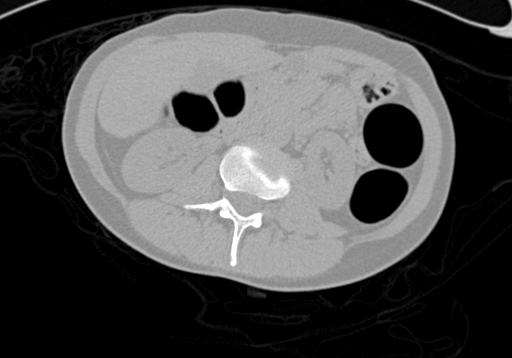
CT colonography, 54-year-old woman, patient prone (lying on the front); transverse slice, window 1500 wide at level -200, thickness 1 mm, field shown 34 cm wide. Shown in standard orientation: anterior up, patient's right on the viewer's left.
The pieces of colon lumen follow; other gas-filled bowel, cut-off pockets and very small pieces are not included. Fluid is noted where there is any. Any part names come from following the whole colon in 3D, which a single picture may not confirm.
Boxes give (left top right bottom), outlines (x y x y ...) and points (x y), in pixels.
The slice lies about 7 cm above the iliac crests. The open lumen of the colon shows in 4 places.
Hepatic flexure, on the patient's right, at (173 92 217 130): 2.2 cm wide. Hepatic flexure, near the midline, at (214 82 243 115): 1.8 cm wide. Descending colon, on the patient's left, at (350 169 407 222): 3.0 cm wide. Transverse colon, on the patient's left, at (364 104 422 167): 3.7 cm wide.